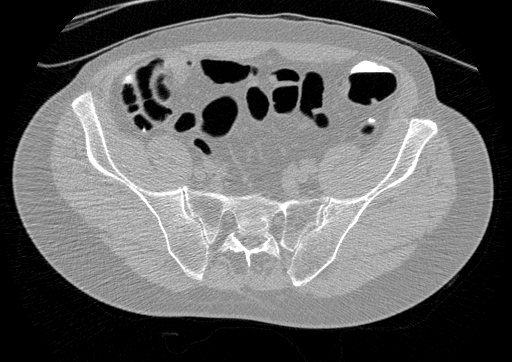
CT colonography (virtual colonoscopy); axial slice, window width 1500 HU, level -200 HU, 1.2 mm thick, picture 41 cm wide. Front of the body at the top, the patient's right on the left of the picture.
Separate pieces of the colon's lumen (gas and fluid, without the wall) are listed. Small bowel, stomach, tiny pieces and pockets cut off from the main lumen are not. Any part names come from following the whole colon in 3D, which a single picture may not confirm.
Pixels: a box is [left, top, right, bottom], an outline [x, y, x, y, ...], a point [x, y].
Position: prone, as the fluid layers on the anterior side.
The slice lies about 6 cm below the top of the iliac crests. The open lumen of the colon shows in 4 places.
1. Cecum, on the patient's right: [123, 75, 134, 103]; 0.8 cm wide; fluid fills about 30%, tagged (430 HU), up to 8 mm deep, fluid at [124, 75, 132, 84].
2. Cecum, on the patient's right: [135, 115, 151, 129]; 0.8 cm wide; filled with gas.
3. Sigmoid colon, near the midline: [203, 97, 236, 135]; 2.4 cm wide; gas only.
4. Sigmoid colon, on the patient's left: [349, 61, 395, 104]; 2.8 cm wide; fluid fills about 25%, tagged bright, near 1240 HU, up to 11 mm deep, fluid at [351, 61, 391, 74].
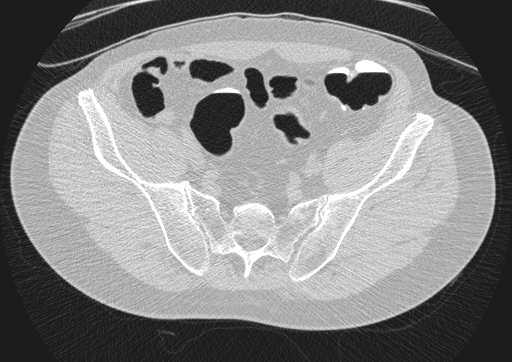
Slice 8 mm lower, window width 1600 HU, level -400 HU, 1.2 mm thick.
The open lumen of the colon shows in 3 places.
1. Sigmoid colon near the rectum, near the midline: [190, 88, 243, 154]; 3.3 cm wide; fluid fills about 5%, tagged bright, near 890 HU, up to 5 mm deep, fluid at [214, 88, 238, 93].
2. Sigmoid colon, on the patient's left: outline [276, 115, 293, 116, 297, 123, 308, 133, 308, 135, 306, 137, 294, 136, 291, 139, 293, 140, 291, 142, 286, 133, 276, 126, 274, 120]; 1.4 cm wide; filled with gas.
3. Sigmoid colon, on the patient's left: outline [365, 60, 384, 68, 391, 83, 386, 92, 377, 95, 374, 103, 363, 103, 359, 108, 353, 109, 328, 91, 325, 79, 329, 71, 345, 68, 348, 74, 345, 75, 344, 81, 348, 84, 353, 79, 351, 71, 356, 68, 358, 62]; 2.8 cm wide; 20% of it is fluid, tagged bright, near 1180 HU, fluid at [351, 60, 387, 78] and [329, 68, 348, 74].
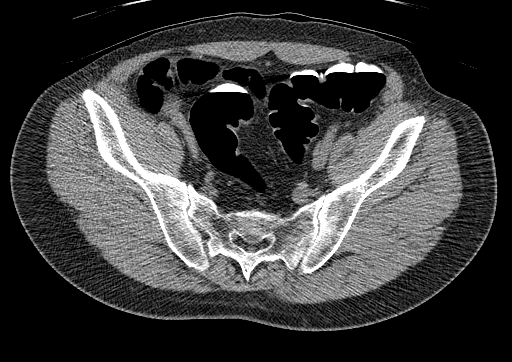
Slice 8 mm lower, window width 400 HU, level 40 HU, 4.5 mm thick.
Colon lumen: 2 pieces.
1. Sigmoid colon near the rectum, near the midline: outline [225, 84, 242, 88, 251, 105, 248, 117, 238, 115, 235, 125, 225, 121, 223, 126, 235, 138, 233, 158, 241, 161, 252, 175, 227, 170, 215, 163, 201, 147, 191, 123, 195, 103, 211, 90]; 2.9 cm wide; about 5% fluid, tagged bright, near 1010 HU, up to 8 mm deep, fluid at [210, 84, 244, 93].
2. Sigmoid colon, on the patient's left: outline [359, 63, 379, 69, 382, 75, 381, 84, 363, 109, 357, 111, 354, 105, 344, 109, 341, 95, 336, 99, 336, 107, 310, 96, 295, 97, 298, 106, 311, 112, 308, 122, 317, 130, 313, 135, 304, 136, 307, 141, 299, 144, 302, 150, 294, 157, 276, 135, 282, 127, 273, 125, 270, 119, 270, 115, 280, 111, 270, 107, 273, 92, 282, 86, 296, 92, 292, 79, 295, 72, 317, 73, 315, 79, 321, 88, 328, 82, 325, 73, 330, 68]; 3.0 cm wide; 10% of it is fluid, contrast-tagged, about 980 HU, up to 10 mm deep, fluid at [325, 63, 381, 75] and [293, 71, 318, 76].